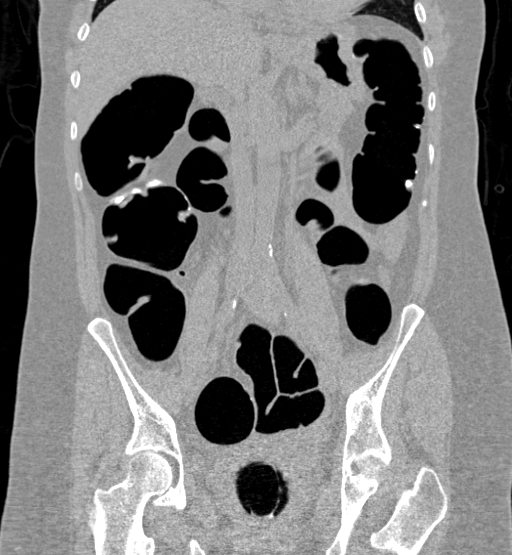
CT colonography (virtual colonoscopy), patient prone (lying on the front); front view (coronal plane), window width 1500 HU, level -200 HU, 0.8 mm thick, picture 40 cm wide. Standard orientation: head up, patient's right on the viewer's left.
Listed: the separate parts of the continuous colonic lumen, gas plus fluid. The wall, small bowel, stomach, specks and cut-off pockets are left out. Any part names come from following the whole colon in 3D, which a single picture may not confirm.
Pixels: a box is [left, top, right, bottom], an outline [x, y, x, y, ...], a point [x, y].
7 separate pieces of colon lumen.
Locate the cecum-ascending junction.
On the patient's right, [102, 186, 196, 269], 4.8 cm wide, gas-filled; some tagged residue lies along the wall.
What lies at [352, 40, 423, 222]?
Splenic flexure running into the transverse colon, 4.1 cm wide, gas, with bright residue at its wall.
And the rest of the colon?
Transverse colon running into the hepatic flexure, on the patient's right, outline [157, 76, 179, 78, 192, 87, 183, 122, 155, 156, 130, 154, 126, 168, 144, 164, 140, 172, 109, 195, 100, 195, 86, 173, 82, 140, 113, 97, 130, 91, 132, 83, 140, 78], 5.2 cm wide, gas-filled, no fluid.
Sigmoid colon, on the patient's right, outline [113, 264, 163, 276, 181, 293, 184, 303, 181, 330, 166, 357, 145, 356, 129, 325, 129, 316, 150, 301, 150, 294, 139, 296, 126, 313, 116, 311, 108, 302, 104, 284, 107, 269], 3.9 cm wide, filled with gas.
Upper rectum or lowest sigmoid colon, [195, 377, 253, 443], 4.6 cm wide, gas only.
Rectum, near the midline, [237, 464, 286, 514], 3.0 cm wide, no fluid.
Sigmoid-descending junction, on the patient's left, [346, 284, 390, 344], 3.4 cm wide, filled with gas.